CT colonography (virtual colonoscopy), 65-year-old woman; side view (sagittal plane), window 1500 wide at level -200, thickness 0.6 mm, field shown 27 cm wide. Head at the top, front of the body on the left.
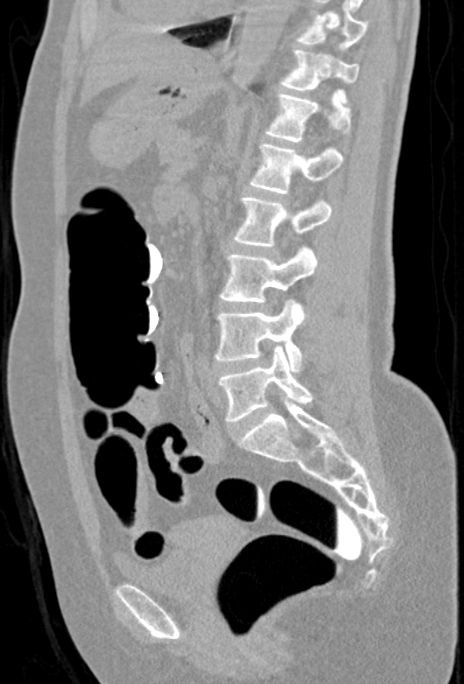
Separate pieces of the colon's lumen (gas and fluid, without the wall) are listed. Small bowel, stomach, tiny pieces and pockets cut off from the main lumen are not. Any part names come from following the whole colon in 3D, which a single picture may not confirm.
Boxes give (left top right bottom), outlines (x y x y ...) and points (x y), in pixels.
Patient supine: fluid settles along the back wall.
The plane lies 2 cm left of the midline. Colon lumen: 4 pieces.
Transverse colon at (68 188 162 407): 5.0 cm wide, fluid fills about 5%, contrast-tagged, about 1020 HU, up to 11 mm deep, fluid at (144 239 161 286), (145 296 157 332) and (152 371 162 383). Sigmoid colon at (216 479 264 521): 2.0 cm wide, about 15% fluid, tagged bright, near 470 HU, up to 6 mm deep, fluid at (254 487 264 519). Rectum at outline (268 535 307 543 339 570 323 583 281 598 246 631 235 632 221 609 219 584 244 547): 3.8 cm wide, gas only. Upper rectum or lowest sigmoid colon at outline (284 481 297 483 330 502 333 507 341 508 360 530 360 548 329 546 277 518 271 507 271 491 277 483): 2.3 cm wide, about 25% fluid, tagged (760 HU), up to 17 mm deep, fluid at (334 507 362 548).